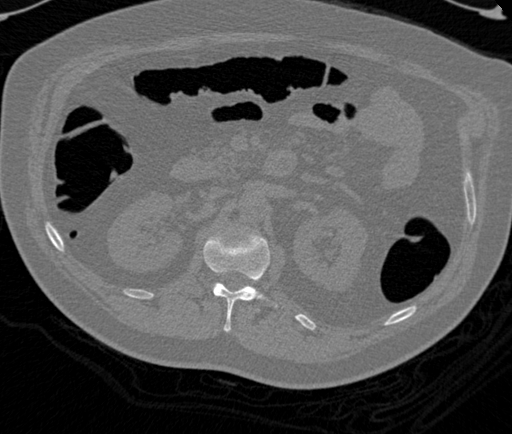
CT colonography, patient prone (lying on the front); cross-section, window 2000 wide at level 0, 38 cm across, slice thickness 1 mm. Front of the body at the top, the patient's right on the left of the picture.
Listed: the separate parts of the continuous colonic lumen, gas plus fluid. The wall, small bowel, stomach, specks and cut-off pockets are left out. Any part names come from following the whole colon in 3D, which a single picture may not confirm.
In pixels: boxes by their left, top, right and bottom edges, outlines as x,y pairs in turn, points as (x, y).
Height: about 11 cm above the iliac crests. The open lumen of the colon shows in 5 places.
Ascending colon near the cecum, on the patient's right, at outline (100,125,107,125,119,136,123,151,131,157,131,164,121,173,113,167,108,176,109,183,82,209,61,208,58,204,71,197,56,193,57,186,65,183,57,176,57,144): 4.0 cm wide, filled with gas. Ascending colon, on the patient's right, at outline (81,107,90,108,97,112,101,117,98,119,88,121,68,131,63,132,63,128,70,113,75,109): 1.2 cm wide, filled with gas. Transverse colon, across the midline, at outline (251,57,279,62,285,57,302,57,325,66,319,85,295,88,290,83,285,88,289,93,274,101,267,101,250,87,223,93,202,85,196,94,181,89,171,91,169,101,161,103,139,93,135,87,134,77,143,71,197,69): 2.7 cm wide, filled with gas. Transverse colon, on the patient's left, at (l=328, t=68, r=346, b=83): 1.0 cm wide, gas only. Descending colon, on the patient's left, at outline (415,218,427,221,436,229,446,240,449,253,442,268,421,291,403,300,391,301,382,289,383,266,397,241,406,239,414,244,424,237,423,234,405,232,408,222): 3.7 cm wide, gas only.